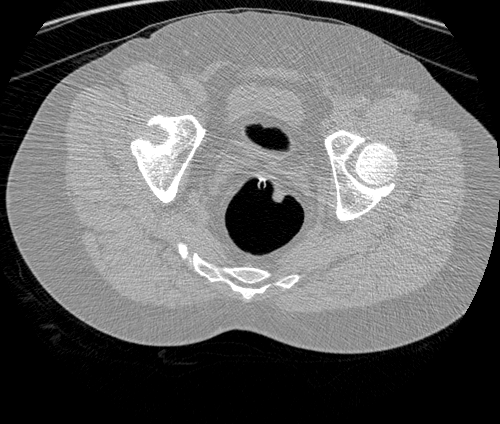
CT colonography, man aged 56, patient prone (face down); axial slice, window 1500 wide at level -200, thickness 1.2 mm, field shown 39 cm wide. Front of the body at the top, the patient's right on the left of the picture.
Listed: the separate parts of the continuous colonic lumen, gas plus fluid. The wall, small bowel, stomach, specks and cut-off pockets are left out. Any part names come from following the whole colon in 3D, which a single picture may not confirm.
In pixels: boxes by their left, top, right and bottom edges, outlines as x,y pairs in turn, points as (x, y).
The slice lies about 12 cm below the iliac crests. The open lumen of the colon shows in 2 places.
1. Rectum, near the midline: (l=226, t=179, r=303, b=254); 4.4 cm wide; gas-filled; some tagged residue lies along the wall.
2. Sigmoid colon, near the midline: outline (252,125,258,125,263,129,275,128,274,129,276,131,278,129,281,133,284,134,283,135,288,142,286,144,286,147,275,149,272,147,269,148,263,146,255,142,248,135,249,133,246,131,250,129,247,127,250,127); 1.5 cm wide; filled with gas.
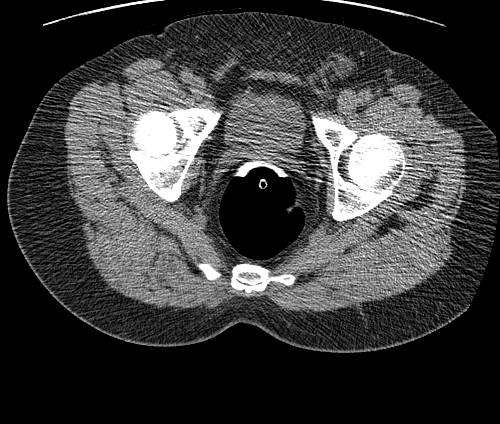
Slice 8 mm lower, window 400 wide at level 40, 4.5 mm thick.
One piece of colon lumen.
1. Rectum, near the midline: (l=220, t=164, r=303, b=258); 4.9 cm wide; about 5% fluid, tagged (600 HU), fluid at (l=236, t=164, r=265, b=179) and (l=269, t=167, r=284, b=180).
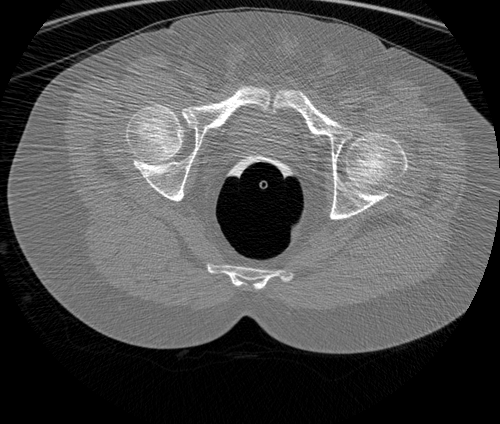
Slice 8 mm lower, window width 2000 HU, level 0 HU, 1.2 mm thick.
The open lumen of the colon shows in one place.
1. Rectum, near the midline: (l=216, t=157, r=303, b=258); 6.1 cm wide; 10% of it is fluid, tagged (660 HU), fluid at outline (256,157,263,157,276,161,284,167,288,168,292,175,287,176,283,179,281,172,274,165,271,163,260,161,253,163,246,168,239,178,229,175,230,171,234,167,242,163,245,163,249,158).